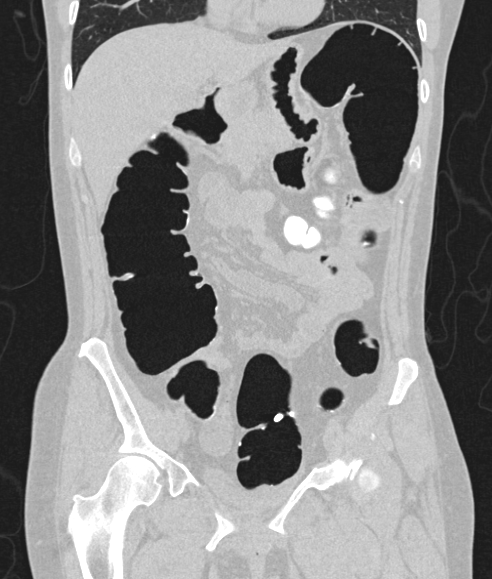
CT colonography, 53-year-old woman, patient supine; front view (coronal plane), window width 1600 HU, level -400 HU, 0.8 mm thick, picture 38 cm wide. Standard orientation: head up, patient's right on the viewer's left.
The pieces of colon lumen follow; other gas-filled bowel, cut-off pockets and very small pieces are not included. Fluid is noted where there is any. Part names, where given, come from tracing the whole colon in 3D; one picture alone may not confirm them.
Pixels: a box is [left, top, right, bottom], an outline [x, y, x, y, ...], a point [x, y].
8 separate pieces of colon lumen.
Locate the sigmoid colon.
Near the midline, [237, 354, 301, 488], 3.7 cm wide, gas, with bright residue at its wall; on the patient's left, [321, 388, 342, 408], 1.4 cm wide.
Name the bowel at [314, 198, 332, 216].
Transverse colon, 0.9 cm wide, fluid-filled, almost no gas, tagged (650 HU).
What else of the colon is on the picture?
Ascending colon near the cecum, on the patient's right, outline [161, 133, 175, 140, 187, 159, 185, 165, 175, 162, 186, 187, 168, 190, 185, 195, 185, 223, 169, 232, 185, 238, 189, 250, 182, 255, 196, 261, 188, 272, 201, 277, 194, 287, 206, 284, 213, 292, 216, 330, 205, 345, 151, 374, 129, 352, 113, 286, 135, 274, 110, 275, 101, 230, 119, 191, 118, 176, 133, 166, 134, 154, 157, 155, 149, 143], 6.5 cm wide, gas, with bright residue at its wall.
Cecum, on the patient's right, outline [195, 361, 204, 363, 207, 369, 216, 373, 218, 379, 215, 399, 211, 406, 212, 411, 206, 417, 201, 417, 193, 411, 185, 402, 184, 394, 178, 398, 172, 398, 168, 393, 169, 382, 182, 367], 2.8 cm wide.
Transverse colon, on the patient's left, [284, 216, 320, 247], 1.9 cm wide, filled with fluid, tagged (810 HU).
Descending colon running into the left colic (splenic) flexure, on the patient's left, outline [355, 24, 373, 27, 371, 36, 379, 29, 395, 37, 399, 41, 396, 45, 403, 44, 413, 58, 415, 66, 411, 68, 417, 74, 413, 132, 396, 181, 382, 192, 374, 192, 363, 183, 344, 123, 349, 100, 364, 93, 351, 93, 356, 87, 352, 82, 336, 103, 323, 106, 301, 84, 305, 67, 331, 36, 347, 26, 352, 30], 5.2 cm wide, gas, with bright residue at its wall.
Sigmoid-descending junction, on the patient's left, [335, 321, 377, 375], 2.4 cm wide.